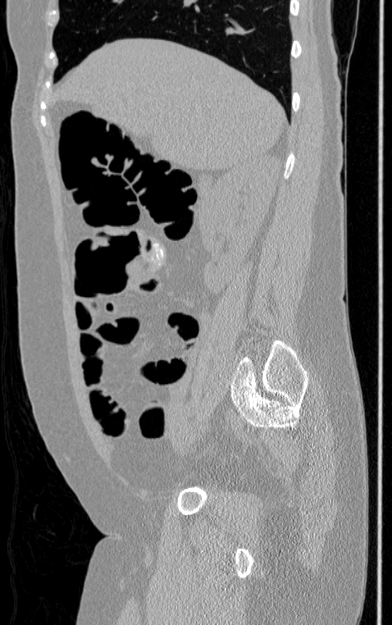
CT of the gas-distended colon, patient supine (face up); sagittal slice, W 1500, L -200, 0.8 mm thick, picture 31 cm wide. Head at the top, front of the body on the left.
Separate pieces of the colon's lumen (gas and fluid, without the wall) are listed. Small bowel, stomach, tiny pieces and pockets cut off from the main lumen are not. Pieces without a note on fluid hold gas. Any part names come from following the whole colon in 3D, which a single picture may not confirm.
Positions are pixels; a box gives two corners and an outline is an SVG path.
The plane lies 5 cm right of the midline. The open lumen of the colon shows in 3 places.
1. Stretch from the transverse colon to the ascending colon: outline M80 111L105 120L106 132L113 124L153 163L166 161L164 174L177 169L188 175L191 182L180 190L192 188L196 198L187 206L192 215L184 236L168 237L165 228L175 222H156L141 203L147 188L136 191L133 184L143 170L131 181L124 176L134 159L125 157L115 172L109 153L103 156L106 164L95 155L90 163L108 177L120 175L127 184L123 189L130 188L136 199L125 204L136 205L138 218L131 224L86 222L83 210L90 201L77 203L78 188L66 187L59 153L63 120Z; 3.5 cm wide.
2. Cecum: x1=75 y1=232 x2=138 y2=296; 3.4 cm wide.
3. Cecum: x1=147 y1=242 x2=163 y2=255; 0.9 cm wide; fluid-filled, almost no gas, tagged bright, near 310 HU.